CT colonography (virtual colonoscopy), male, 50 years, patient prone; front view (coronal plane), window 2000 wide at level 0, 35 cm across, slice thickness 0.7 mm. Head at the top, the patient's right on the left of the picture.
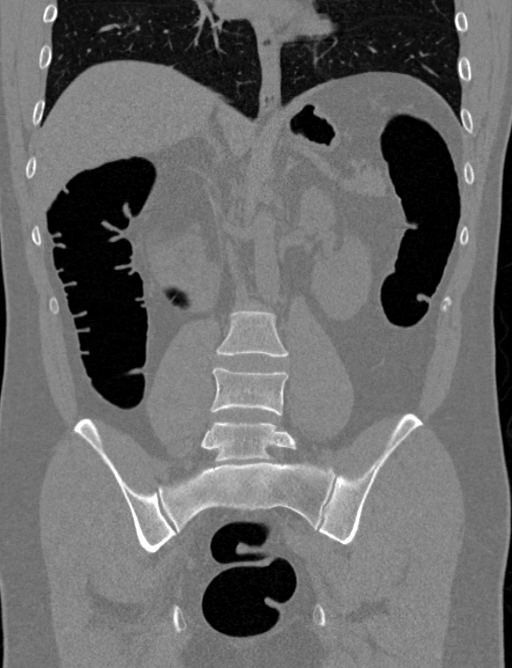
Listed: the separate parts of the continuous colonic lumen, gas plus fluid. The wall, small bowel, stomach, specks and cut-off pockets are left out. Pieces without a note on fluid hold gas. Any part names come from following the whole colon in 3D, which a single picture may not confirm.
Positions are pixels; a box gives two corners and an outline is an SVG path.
4 separate pieces of colon lumen.
Hepatic flexure running into the ascending colon, on the patient's right, at outline M133 157L148 161L155 174L140 210L132 214L126 200L121 211L127 226L100 222L117 233L108 242L124 238L130 244V261L113 269L138 274L142 295L134 300L143 301L139 306L146 314L143 364L124 373L142 375V396L123 408L104 397L87 373L82 355L90 352L81 350L78 333L91 329L77 328L74 318L88 311L71 312L65 287L78 282L64 283L59 276L64 269L56 268L53 251L67 247L54 241L62 234L49 231L47 213L80 172Z: 3.9 cm wide. Rectum, near the midline, at x1=202 y1=559 x2=295 y2=636: 4.2 cm wide. Rectosigmoid region, near the midline, at x1=211 y1=523 x2=265 y2=563: 1.7 cm wide. Descending colon near the left colic (splenic) flexure, on the patient's left, at x1=381 y1=116 x2=459 y2=325: 4.3 cm wide.